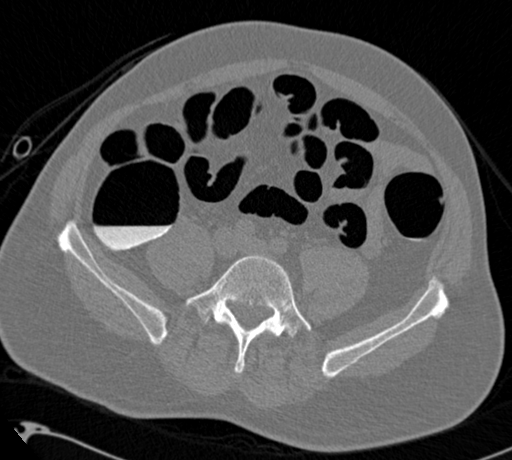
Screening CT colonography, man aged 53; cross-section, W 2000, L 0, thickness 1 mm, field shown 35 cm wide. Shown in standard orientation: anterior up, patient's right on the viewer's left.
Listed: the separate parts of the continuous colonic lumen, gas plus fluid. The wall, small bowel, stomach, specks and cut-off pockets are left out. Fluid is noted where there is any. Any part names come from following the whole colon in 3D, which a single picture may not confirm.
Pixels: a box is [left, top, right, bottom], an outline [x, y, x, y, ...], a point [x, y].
Position: supine, as the fluid layers on the back side.
Level: about 2 cm below the iliac crests. Colon lumen: 3 pieces.
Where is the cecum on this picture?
On the patient's right, [93, 161, 178, 249], 5.3 cm wide, fluid fills about 25%, tagged (640 HU), up to 18 mm deep, fluid at [95, 223, 172, 249]; on the patient's right, [101, 130, 137, 164], 2.1 cm wide.
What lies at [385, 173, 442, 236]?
Sigmoid-descending junction, 3.5 cm wide.